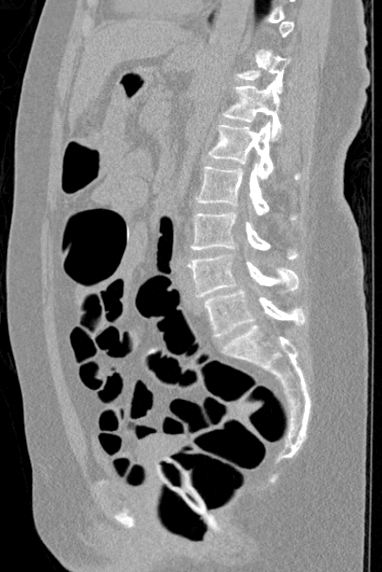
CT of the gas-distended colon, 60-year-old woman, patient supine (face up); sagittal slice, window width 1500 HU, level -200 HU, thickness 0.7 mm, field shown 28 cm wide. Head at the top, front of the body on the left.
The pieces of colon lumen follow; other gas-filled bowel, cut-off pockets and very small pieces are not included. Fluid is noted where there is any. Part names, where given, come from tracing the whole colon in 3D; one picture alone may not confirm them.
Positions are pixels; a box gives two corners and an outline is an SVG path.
The plane lies in the midline. Colon lumen: 9 pieces.
1. Transverse colon: x1=63 y1=209 x2=125 y2=284; 4.1 cm wide.
2. Sigmoid colon: outline M156 276H163L170 281L165 289L168 292L175 290L178 293V304L175 309L181 312L194 338L191 344L197 345L190 354H187V350L176 353L168 348L164 339L165 332L160 330L157 324L165 318L164 315L146 317L136 305V298L142 285Z; 2.4 cm wide.
3. Sigmoid colon: outline M158 352L160 359L165 357L167 359L171 358L176 360L180 369V373L182 375L187 371L193 372L195 379L189 384L181 385L178 380L175 382H169L159 378L149 366L150 355Z; 1.6 cm wide.
4. Rectum: outline M164 487L174 492L192 512L199 516L198 518L205 526L200 540H193L181 533L174 532L163 523L159 507Z; 2.2 cm wide; gas-filled; some tagged residue lies along the wall.
5. Colon: x1=161 y1=462 x2=179 y2=485; 0.8 cm wide; gas-filled; some tagged residue lies along the wall.
6. Rectum: outline M178 454L203 455L227 464L241 475V483L232 490L225 502L208 509L205 500L193 484V469H186L172 457Z; 2.9 cm wide; gas-filled; some tagged residue lies along the wall.
7. Rectum near the sigmoid colon: outline M233 420L255 436L264 448L263 457L252 468L241 467L230 459L203 449L195 442L196 438L203 434L223 430L225 423Z; 2.6 cm wide.
8. Sigmoid colon: outline M213 361L229 366L247 375L253 380V384L235 399L225 400L221 396L214 394L206 386L205 375L202 370L206 364Z; 2.3 cm wide.
9. Rectosigmoid region: outline M258 387H263L272 393L283 414L284 428L278 439L273 441L266 439L254 426L250 418L265 403L262 399H255L252 396L253 391Z; 2.2 cm wide.